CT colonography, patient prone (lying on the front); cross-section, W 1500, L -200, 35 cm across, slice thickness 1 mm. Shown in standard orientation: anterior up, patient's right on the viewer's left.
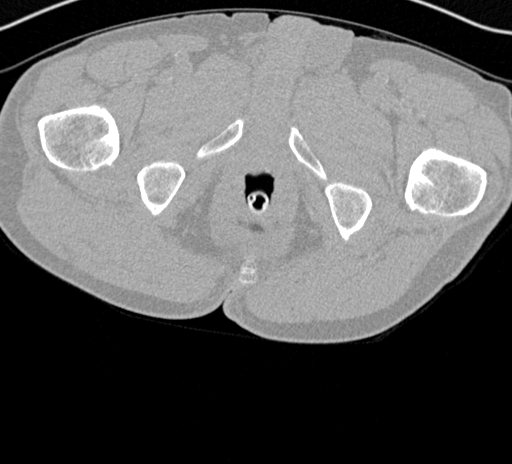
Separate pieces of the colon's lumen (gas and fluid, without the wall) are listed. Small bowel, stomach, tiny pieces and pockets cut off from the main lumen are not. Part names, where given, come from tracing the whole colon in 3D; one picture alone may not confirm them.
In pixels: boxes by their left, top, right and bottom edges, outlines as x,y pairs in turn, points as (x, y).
Height: about 19 cm below the top of the iliac crests. One piece of colon lumen.
Rectum, near the midline, at (l=246, t=174, r=272, b=197): 1.1 cm wide, gas only.